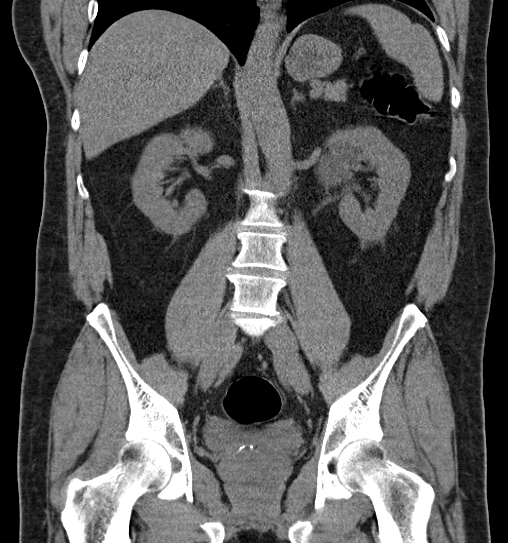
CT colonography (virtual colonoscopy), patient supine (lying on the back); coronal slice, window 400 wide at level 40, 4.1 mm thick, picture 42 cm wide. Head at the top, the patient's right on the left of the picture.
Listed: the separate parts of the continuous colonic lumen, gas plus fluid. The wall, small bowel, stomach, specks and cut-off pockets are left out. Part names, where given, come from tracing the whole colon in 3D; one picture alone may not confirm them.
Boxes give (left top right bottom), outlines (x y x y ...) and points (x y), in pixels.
2 separate pieces of colon lumen.
Rectosigmoid region, near the midline, at (225 377 279 420): 3.4 cm wide, no fluid. Descending colon, on the patient's left, at outline (395 76 401 77 401 84 404 85 401 89 403 91 409 88 416 95 420 105 427 107 426 110 417 109 410 120 401 115 399 111 390 112 391 100 386 103 384 110 381 111 375 102 376 94 374 93 370 97 366 91 364 92 366 86 373 85 381 77 384 77 383 83 388 83): 1.9 cm wide, no fluid.